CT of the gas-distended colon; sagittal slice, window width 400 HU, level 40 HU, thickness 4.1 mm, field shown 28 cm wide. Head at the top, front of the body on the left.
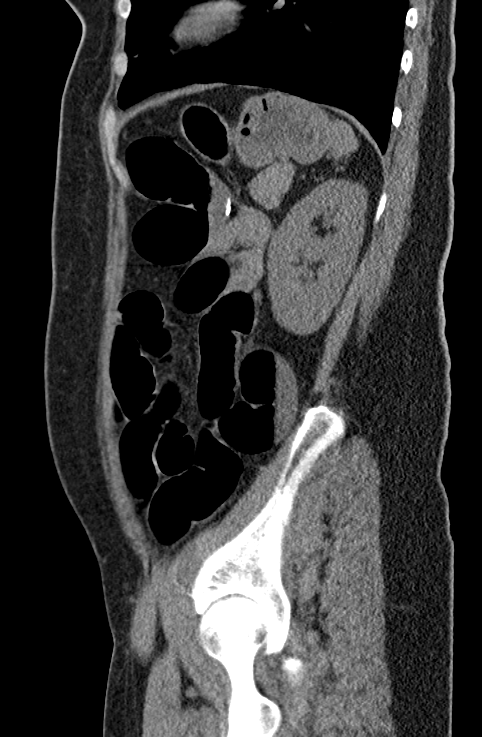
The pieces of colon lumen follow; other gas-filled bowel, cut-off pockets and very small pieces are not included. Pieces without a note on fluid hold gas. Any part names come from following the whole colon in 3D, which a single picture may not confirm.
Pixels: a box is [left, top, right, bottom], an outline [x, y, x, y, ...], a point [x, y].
The fluid lies against the posterior wall of the bowel, so the patient is supine (face up).
The plane lies 6 cm left of the midline. 4 separate pieces of colon lumen.
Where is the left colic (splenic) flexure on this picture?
[184, 109, 225, 156], 1.9 cm wide.
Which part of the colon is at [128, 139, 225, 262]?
Transverse colon, 3.2 cm wide, 10% of it is fluid, not tagged, about 20 HU, up to 13 mm deep, fluid at [204, 176, 225, 242].
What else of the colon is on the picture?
Sigmoid colon, outline [205, 437, 234, 454, 240, 463, 240, 473, 226, 496, 206, 515, 190, 518, 180, 533, 164, 537, 154, 526, 152, 502, 169, 480, 181, 478, 194, 468, 203, 474, 207, 471, 208, 468, 199, 462], 2.6 cm wide.
Descending colon near the sigmoid colon, [221, 353, 296, 451], 2.8 cm wide, fluid fills about 35%, not tagged, about 10 HU, up to 16 mm deep, fluid at [270, 353, 296, 443].